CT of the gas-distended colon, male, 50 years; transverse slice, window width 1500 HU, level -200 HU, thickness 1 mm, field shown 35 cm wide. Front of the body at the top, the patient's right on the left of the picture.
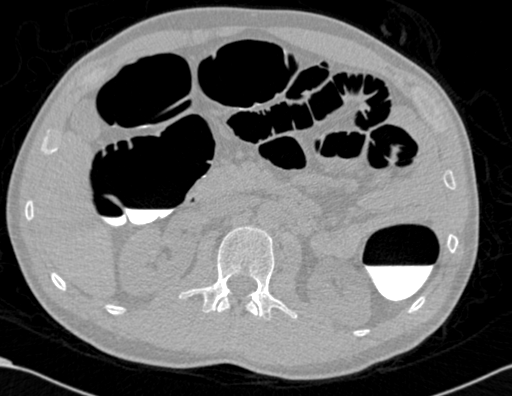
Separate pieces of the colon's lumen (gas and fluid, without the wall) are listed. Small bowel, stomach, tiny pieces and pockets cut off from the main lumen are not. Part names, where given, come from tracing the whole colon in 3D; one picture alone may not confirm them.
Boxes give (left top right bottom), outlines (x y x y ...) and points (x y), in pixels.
Position: supine (face up), as the fluid layers on the back side.
Height: about 9 cm above the top of the iliac crests. The open lumen of the colon shows in 4 places.
1. Right colic (hepatic) flexure running into the ascending colon, on the patient's right: outline (189 115 204 120 214 146 211 159 205 160 208 168 186 191 182 201 165 216 143 224 126 221 112 225 102 219 91 180 96 155 100 151 103 158 108 153 107 146 112 144 116 151 120 141 125 141 130 150 134 146 132 138 160 137 167 127); 5.0 cm wide; about 10% fluid, tagged bright, near 980 HU, up to 13 mm deep, fluid at (100 207 173 225).
2. Transverse colon running into the right colic (hepatic) flexure, on the patient's right: (97 54 190 127); 3.8 cm wide; filled with gas.
3. Transverse colon, near the midline: (198 40 296 106); 4.2 cm wide; gas only.
4. Descending colon, on the patient's left: (363 225 438 300); 4.5 cm wide; fluid fills about 40%, tagged bright, near 1100 HU, up to 26 mm deep, fluid at (365 263 432 300).